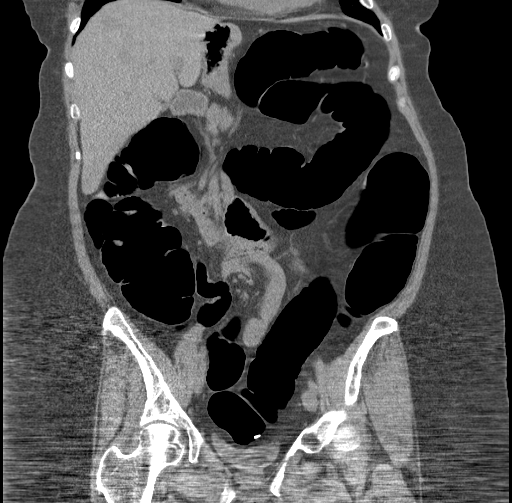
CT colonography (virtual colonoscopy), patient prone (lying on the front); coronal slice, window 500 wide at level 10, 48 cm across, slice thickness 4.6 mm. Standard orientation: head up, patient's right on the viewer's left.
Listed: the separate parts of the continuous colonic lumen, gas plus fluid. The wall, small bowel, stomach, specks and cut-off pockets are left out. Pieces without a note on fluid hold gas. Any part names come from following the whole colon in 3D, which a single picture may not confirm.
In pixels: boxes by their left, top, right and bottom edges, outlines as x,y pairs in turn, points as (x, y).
Colon lumen: 12 pieces.
1. Colon, on the patient's right: outline (132,197,136,199,133,203,138,199,156,213,153,222,160,228,171,227,178,232,179,245,168,247,163,257,178,250,188,255,193,290,179,297,192,298,189,314,182,321,161,321,137,309,122,290,132,281,125,281,124,277,114,279,103,261,105,244,121,248,126,243,119,237,104,235,105,224,113,212,132,218,143,210,117,208,120,202); 4.8 cm wide.
2. Colon, on the patient's right: outline (112,163,117,163,120,165,133,179,134,185,127,191,123,189,122,191,124,193,119,191,122,188,120,184,115,180,111,180,109,177,109,171); 1.5 cm wide.
3. Colon, on the patient's right: (l=121, t=118, r=183, b=187); 4.5 cm wide.
4. Colon, on the patient's right: outline (186,132,191,138,191,141,194,144,198,153,195,166,191,172,187,172,185,169); 1.1 cm wide.
5. Colon, near the midline: (l=207, t=336, r=244, b=389); 3.0 cm wide.
6. Colon, near the midline: outline (218,393,231,393,239,397,262,421,263,426,260,432,252,435,247,443,241,444,235,441,230,431,217,424,210,415,208,410,210,399); 3.1 cm wide; gas-filled; some tagged residue lies along the wall.
7. Colon, on the patient's left: outline (341,85,360,86,380,99,386,124,377,151,339,196,315,207,298,208,241,190,224,164,232,150,240,152,251,147,257,156,262,149,271,156,273,150,291,149,302,156,298,167,302,169,319,150,346,131,347,121,333,116,337,108,327,111,323,104,332,89); 4.1 cm wide.
8. Colon, on the patient's left: outline (333,29,357,40,359,60,355,66,338,62,317,65,306,74,293,76,290,69,288,76,271,82,254,103,243,99,236,87,235,75,239,62,256,40,276,31,303,37,330,35); 4.1 cm wide.
9. Colon, on the patient's left: outline (319,282,327,285,333,295,334,313,326,332,292,378,291,394,282,407,274,407,270,420,245,394,256,395,248,384,250,365,261,357,258,350,288,304); 4.4 cm wide.
10. Colon, on the patient's left: (l=261, t=82, r=320, b=122); 3.5 cm wide.
11. Colon, on the patient's left: outline (391,236,415,237,415,241,404,242,414,246,409,271,393,297,368,313,362,312,347,301,349,275,366,248,378,242,399,241,389,238); 4.7 cm wide.
12. Colon, on the patient's left: (l=352, t=154, r=428, b=241); 5.2 cm wide.